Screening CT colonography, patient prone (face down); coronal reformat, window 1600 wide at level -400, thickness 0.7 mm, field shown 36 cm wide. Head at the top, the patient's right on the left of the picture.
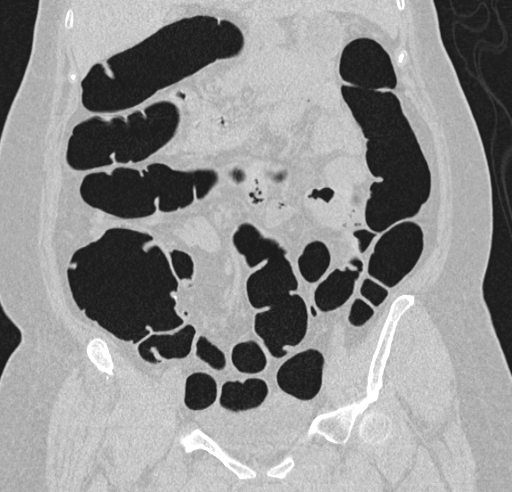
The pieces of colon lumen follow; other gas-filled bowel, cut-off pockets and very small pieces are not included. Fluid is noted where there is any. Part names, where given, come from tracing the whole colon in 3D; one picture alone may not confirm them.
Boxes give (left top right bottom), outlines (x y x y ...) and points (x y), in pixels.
The open lumen of the colon shows in 10 places.
1. Transverse colon, on the patient's right: outline (160 103 175 107 177 122 172 136 141 160 117 161 116 153 112 152 108 156 111 163 92 168 76 169 68 162 69 140 75 126 92 118 107 124 119 118 127 124 128 116 134 113 140 113 145 120 145 109); 2.9 cm wide.
2. Cecum, on the patient's right: (68 229 182 342); 5.8 cm wide; almost all gas.
3. Transverse colon, on the patient's right: (80 164 215 218); 3.2 cm wide.
4. Transverse colon near the hepatic flexure, on the patient's right: outline (197 16 212 17 217 25 225 21 236 27 242 38 236 53 216 57 132 106 93 111 84 105 82 81 93 66 99 64 114 79 110 58 165 26); 3.8 cm wide.
5. Sigmoid colon, near the midline: outline (243 224 282 249 296 281 296 288 289 289 288 294 299 296 305 306 303 336 295 344 283 344 281 350 285 353 279 357 272 354 256 332 256 315 270 310 271 306 258 308 249 299 247 281 265 265 250 265 234 243 235 233); 2.9 cm wide; almost all gas.
6. Sigmoid colon, on the patient's left: (277 350 322 399); 2.8 cm wide.
7. Splenic flexure running into the transverse colon, on the patient's left: outline (357 39 372 40 386 52 395 76 394 87 372 89 390 92 398 100 429 172 428 195 417 211 379 231 367 223 366 207 372 196 371 186 384 179 374 176 369 168 369 139 342 94 343 85 358 86 343 79 340 73 343 51); 3.7 cm wide.
8. Sigmoid-descending junction, on the patient's left: (349 300 372 325); 1.3 cm wide.
9. Sigmoid-descending junction, on the patient's left: outline (366 279 372 281 374 284 386 290 386 295 376 305 361 292 361 288); 1.2 cm wide.
10. Descending colon near the sigmoid colon, on the patient's left: (368 222 422 286); 3.0 cm wide.